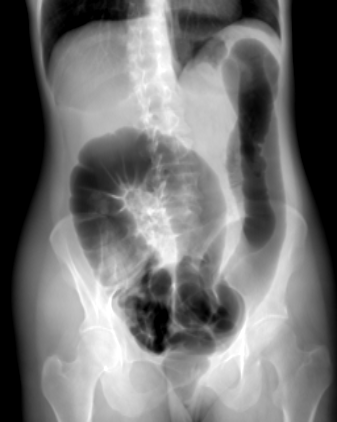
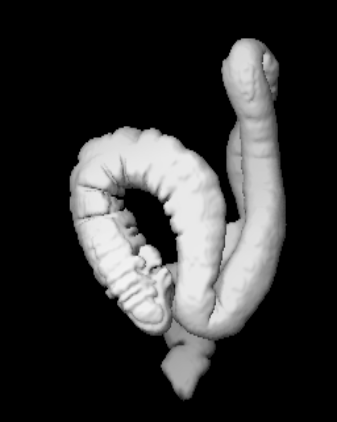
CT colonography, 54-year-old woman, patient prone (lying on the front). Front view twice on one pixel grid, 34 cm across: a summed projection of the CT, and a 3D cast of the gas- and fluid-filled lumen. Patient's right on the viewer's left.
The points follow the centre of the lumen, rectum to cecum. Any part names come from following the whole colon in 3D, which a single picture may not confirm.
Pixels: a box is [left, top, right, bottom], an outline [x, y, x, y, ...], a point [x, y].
Rectum: [187, 391] to [190, 358] to [184, 336] to [173, 319].
Rectosigmoid region: [173, 319] to [162, 287] to [182, 275].
Sigmoid colon: [182, 275] to [199, 310] to [179, 305] to [202, 305] to [223, 320] to [219, 292] to [218, 262].
Sigmoid-descending junction: [218, 262] to [242, 234] to [259, 223] to [253, 204].
Descending colon: [253, 204] to [243, 166] to [251, 127] to [260, 92] to [261, 66].
Left colic (splenic) flexure: [261, 66] to [244, 54] to [245, 82].
Transverse colon: [245, 82] to [257, 118] to [260, 156] to [265, 194] to [265, 230] to [254, 268] to [235, 302] to [205, 322] to [193, 292] to [198, 252] to [196, 212] to [178, 177] to [157, 159].
Right colic (hepatic) flexure: [157, 159] to [119, 159] to [97, 177].
Ascending colon: [97, 177] to [96, 215] to [104, 233].
Cecum-ascending junction: [104, 233] to [118, 265].
Cecum: [118, 265] to [144, 293] to [150, 296].
Centerline length 143 cm. Gas 1,650 mL, fluid 30 mL. The lumen is widest in the cecum-ascending junction (4.7 cm). Above the top of the iliac crests, the splenic flexure rises 15 cm and the hepatic flexure 4 cm. The transverse colon reaches down to 12 cm below the top of the iliac crests.